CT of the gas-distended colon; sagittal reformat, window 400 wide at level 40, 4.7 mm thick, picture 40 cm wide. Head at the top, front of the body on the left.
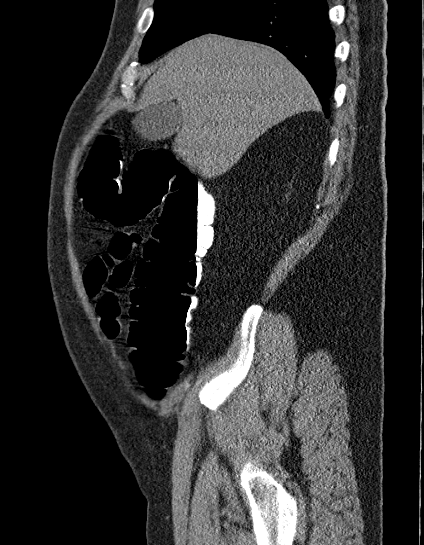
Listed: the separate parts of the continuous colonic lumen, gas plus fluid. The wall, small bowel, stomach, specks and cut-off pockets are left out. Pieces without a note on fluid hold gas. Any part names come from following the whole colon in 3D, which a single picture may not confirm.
In pixels: boxes by their left, top, right and bottom edges, outlines as x,y pairs in turn, points as (x, y).
Position: supine (lying on the back), as the fluid layers on the back side.
The plane lies 12 cm right of the midline. The open lumen of the colon shows in 2 places.
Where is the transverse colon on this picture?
Stretch from the transverse colon to the cecum-ascending junction, outline (96,147,120,154,111,158,119,165,109,177,119,196,124,173,139,164,136,154,149,151,166,153,213,201,207,224,211,243,198,259,186,260,200,262,199,282,186,280,193,291,178,293,196,299,183,323,188,346,174,353,182,358,159,361,179,365,166,386,144,385,139,376,139,361,132,356,138,348,129,338,131,322,140,321,130,310,141,304,131,293,148,289,136,283,137,266,141,260,153,262,144,256,145,246,150,240,162,244,153,230,168,196,186,185,172,189,175,170,159,202,134,222,97,216,86,208,78,187), 4.6 cm wide, fluid fills about 10%, tagged bright, near 610 HU, up to 21 mm deep, fluid at (l=192, t=182, r=213, b=259), (l=194, t=262, r=201, b=283), (l=188, t=297, r=196, b=309), (l=185, t=311, r=190, b=321) and (l=184, t=325, r=189, b=347); (l=99, t=136, r=115, b=144), 0.7 cm wide.